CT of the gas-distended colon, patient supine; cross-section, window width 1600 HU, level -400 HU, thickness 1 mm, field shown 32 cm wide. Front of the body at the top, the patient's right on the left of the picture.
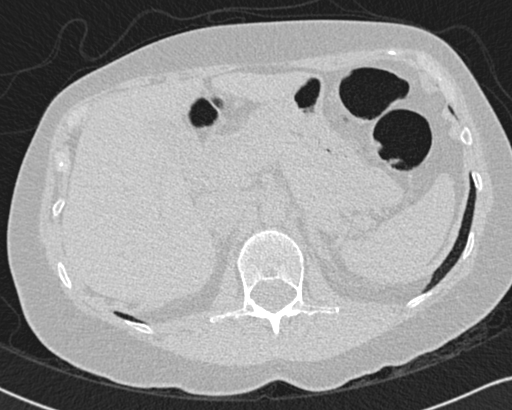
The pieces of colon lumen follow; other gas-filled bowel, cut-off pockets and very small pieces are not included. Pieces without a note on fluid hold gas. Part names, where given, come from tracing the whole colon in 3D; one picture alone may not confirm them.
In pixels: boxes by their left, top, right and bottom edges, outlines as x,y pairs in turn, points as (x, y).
The slice lies about 10 cm above the iliac crests. The open lumen of the colon shows in 3 places.
1. Right colic (hepatic) flexure, on the patient's right: (l=190, t=99, r=216, b=125); 1.4 cm wide.
2. Transverse colon near the left colic (splenic) flexure, on the patient's left: (l=340, t=68, r=408, b=119); 3.0 cm wide.
3. Descending colon near the left colic (splenic) flexure, on the patient's left: (l=374, t=110, r=430, b=169); 2.9 cm wide.